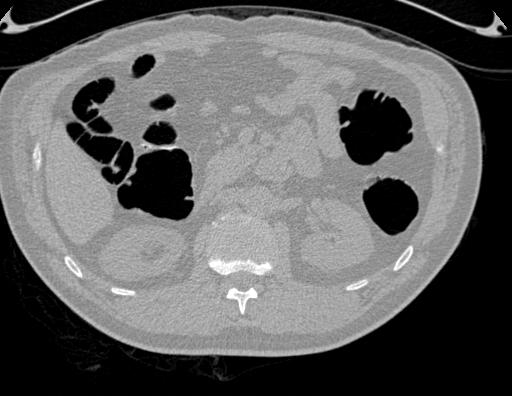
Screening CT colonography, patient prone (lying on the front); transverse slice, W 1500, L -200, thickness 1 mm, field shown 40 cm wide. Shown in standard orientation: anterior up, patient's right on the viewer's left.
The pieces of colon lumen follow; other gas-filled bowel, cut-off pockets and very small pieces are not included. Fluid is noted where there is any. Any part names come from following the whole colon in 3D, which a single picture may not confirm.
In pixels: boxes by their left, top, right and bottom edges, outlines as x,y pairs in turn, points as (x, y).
Level: about 10 cm above the iliac crests. Colon lumen: 5 pieces.
Ascending colon near the right colic (hepatic) flexure, on the patient's right, at (l=118, t=149, r=193, b=219): 4.3 cm wide, gas, with bright residue at its wall. Right colic (hepatic) flexure, on the patient's right, at (l=143, t=123, r=175, b=144): 1.5 cm wide. Transverse colon running into the right colic (hepatic) flexure, on the patient's right, at (l=152, t=95, r=173, b=108): 0.9 cm wide. Transverse colon, on the patient's left, at (l=339, t=91, r=411, b=164): 3.9 cm wide. Descending colon, on the patient's left, at (l=363, t=178, r=417, b=234): 3.7 cm wide.
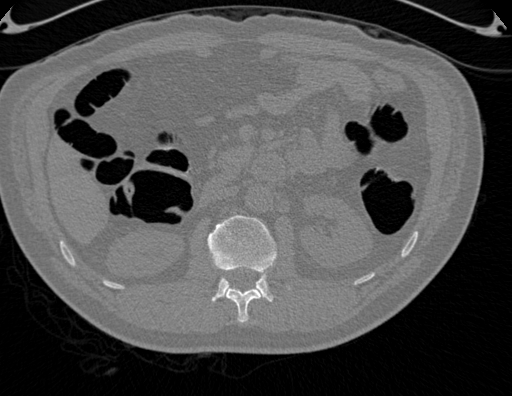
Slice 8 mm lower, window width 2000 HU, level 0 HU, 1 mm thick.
The open lumen of the colon shows in 5 places.
Ascending colon near the right colic (hepatic) flexure, on the patient's right, at outline (141,171,168,174,190,186,192,203,189,209,184,210,176,204,163,210,178,216,179,221,145,221,132,213,128,216,120,212,115,214,110,210,110,200,112,198,115,204,117,202,116,191,121,187,129,209,133,211,135,185,131,177): 3.1 cm wide. Ascending colon near the right colic (hepatic) flexure, on the patient's right, at outline (160,150,166,152,170,150,176,150,181,153,186,158,187,161,186,169,181,170,169,164,161,164,159,161,153,162,147,160,147,157,153,151): 1.2 cm wide. Transverse colon, on the patient's left, at outline (349,122,356,122,358,125,364,127,367,130,367,138,371,144,367,152,360,151,357,147,356,140,350,139,348,137,346,133,346,126): 1.2 cm wide. Descending colon, on the patient's left, at (l=361, t=170, r=412, b=233): 3.4 cm wide. Transverse colon, on the patient's left, at (l=371, t=105, r=406, b=141): 2.0 cm wide.
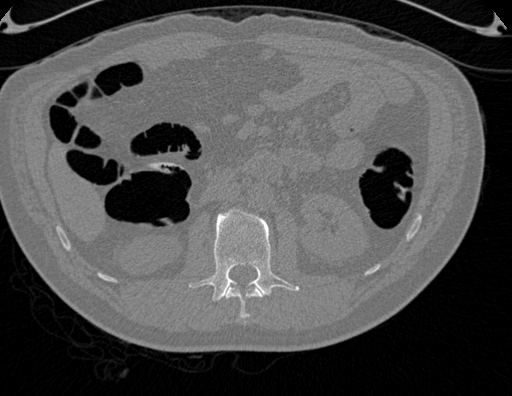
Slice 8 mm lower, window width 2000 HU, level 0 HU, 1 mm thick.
2 separate pieces of colon lumen.
Ascending colon near the right colic (hepatic) flexure, on the patient's right, at (l=105, t=162, r=190, b=225): 3.8 cm wide, fluid fills about 5%, contrast-tagged, about 260 HU, up to 9 mm deep, fluid at (l=148, t=162, r=173, b=173). Descending colon, on the patient's left, at (l=360, t=149, r=412, b=227): 2.6 cm wide.